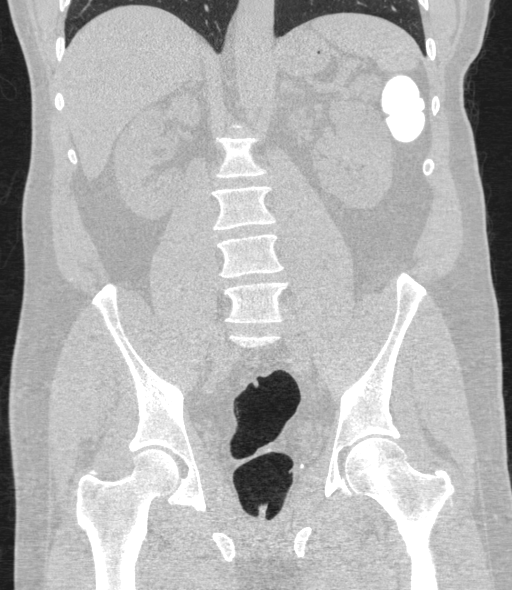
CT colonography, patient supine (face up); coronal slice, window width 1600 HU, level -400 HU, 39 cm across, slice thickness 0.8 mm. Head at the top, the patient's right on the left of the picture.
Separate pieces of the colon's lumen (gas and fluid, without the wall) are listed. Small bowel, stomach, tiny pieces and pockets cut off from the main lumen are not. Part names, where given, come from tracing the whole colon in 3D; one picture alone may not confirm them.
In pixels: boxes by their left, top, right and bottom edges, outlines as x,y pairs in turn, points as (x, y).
The open lumen of the colon shows in 3 places.
Rectum near the sigmoid colon, near the midline, at outline (278,371,289,375,298,390,299,399,294,412,272,440,258,446,252,454,234,456,231,442,239,428,240,416,236,415,241,411,236,399,249,385,257,388,260,385,258,377,265,378): 3.7 cm wide, gas only. Rectum, near the midline, at (l=234, t=453, r=291, b=518): 3.4 cm wide, gas-filled, no fluid. Descending colon running into the left colic (splenic) flexure, on the patient's left, at (l=382, t=75, r=424, b=142): 2.7 cm wide, fluid-filled, almost no gas, tagged (890 HU).